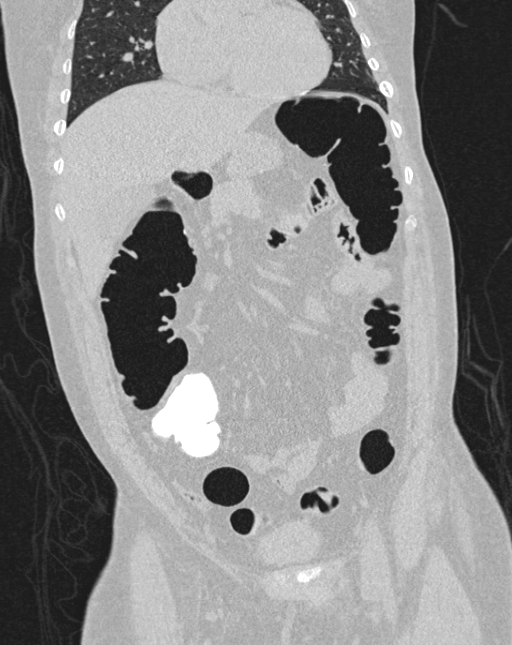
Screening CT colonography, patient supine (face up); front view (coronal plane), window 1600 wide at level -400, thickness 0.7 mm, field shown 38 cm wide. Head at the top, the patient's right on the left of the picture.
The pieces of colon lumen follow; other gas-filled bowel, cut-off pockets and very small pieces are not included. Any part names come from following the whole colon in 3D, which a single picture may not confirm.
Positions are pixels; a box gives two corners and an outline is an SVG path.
The open lumen of the colon shows in 9 places.
Ascending colon near the cecum, on the patient's right, at outline M157 211L179 215L182 234L196 259L187 285L178 281V289L173 293L166 287L158 292L160 297L173 298L175 310L172 318L163 314L160 319L166 324L156 329H171L172 334L165 341L168 344L176 339L184 343L186 363L171 376L154 405L140 408L134 402L137 397L126 393L122 385L125 376L116 366L102 310V302L110 299L101 294L110 274L117 272L110 265L121 255L119 251L138 258L123 242L133 234L145 213Z: 4.1 cm wide, no fluid. Cecum, on the patient's right, at x1=153 y1=374 x2=219 y2=455: 3.5 cm wide, filled with fluid, tagged bright, near 900 HU. Sigmoid colon, near the midline, at x1=204 y1=467 x2=248 y2=505: 2.8 cm wide, gas only. Sigmoid colon, near the midline, at x1=231 y1=509 x2=253 y2=534: 1.6 cm wide, filled with gas. Descending colon running into the splenic flexure, on the patient's left, at outline M314 98L337 102L352 98L358 103V114L367 105L383 122L385 135L377 145L387 147L389 160L380 165L390 169V176L397 182L393 190L401 195L400 203L389 207L397 209V215L386 249L375 253L364 250L357 233L359 220L339 194L330 174L332 163L328 155L341 138L337 137L325 153L313 156L293 143L276 122L284 102L294 101L296 105L303 99Z: 3.9 cm wide, no fluid. Sigmoid colon, on the patient's left, at outline M313 492L327 506V510L322 511L318 505L317 500L313 502L312 506L307 505L306 507H302L301 499L304 494Z: 0.9 cm wide, filled with gas. Sigmoid-descending junction, on the patient's left, at x1=360 y1=430 x2=393 y2=473: 2.3 cm wide, gas only. Descending colon, on the patient's left, at x1=365 y1=299 x2=399 y2=347: 1.5 cm wide, filled with gas. Descending colon, on the patient's left, at x1=375 y1=351 x2=388 y2=362: 0.7 cm wide, gas-filled, no fluid.